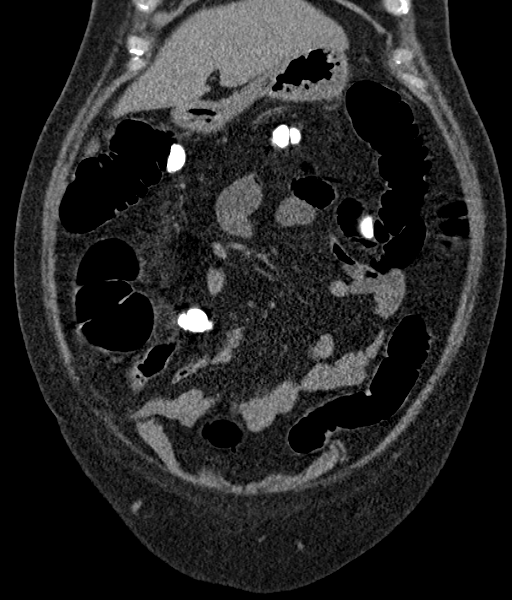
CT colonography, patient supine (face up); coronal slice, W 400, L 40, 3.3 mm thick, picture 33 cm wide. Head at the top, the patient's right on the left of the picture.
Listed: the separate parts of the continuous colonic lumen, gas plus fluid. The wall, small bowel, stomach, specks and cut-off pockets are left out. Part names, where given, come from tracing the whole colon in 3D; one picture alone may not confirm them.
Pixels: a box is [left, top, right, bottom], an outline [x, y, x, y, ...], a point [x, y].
The open lumen of the colon shows in 8 places.
1. Hepatic flexure running into the ascending colon, on the patient's right: outline [126, 121, 144, 124, 164, 135, 170, 146, 180, 146, 182, 165, 169, 170, 168, 149, 164, 167, 154, 158, 159, 173, 155, 182, 148, 184, 137, 177, 145, 192, 139, 194, 135, 190, 134, 201, 124, 199, 121, 209, 114, 204, 108, 217, 87, 230, 64, 224, 63, 201, 78, 179, 79, 167, 84, 161, 93, 160, 99, 169, 104, 169, 102, 157, 115, 162, 112, 155, 118, 158, 121, 153, 113, 146, 120, 126]; 3.1 cm wide; fluid fills about 5%, contrast-tagged, about 1930 HU, fluid at [167, 145, 183, 170].
2. Cecum-ascending junction, on the patient's right: [78, 282, 150, 350]; 2.8 cm wide; no fluid.
3. Ascending colon, on the patient's right: [80, 240, 135, 280]; 2.3 cm wide; gas only.
4. Transverse colon, on the patient's right: outline [193, 309, 198, 310, 204, 315, 203, 319, 206, 321, 207, 324, 205, 327, 201, 329, 191, 328, 179, 322, 181, 317, 183, 317, 190, 310]; 1.2 cm wide; filled with fluid, contrast-tagged, about 1840 HU.
5. Sigmoid colon, near the midline: [210, 423, 237, 444]; 1.4 cm wide; gas-filled, no fluid.
6. Sigmoid colon near the descending colon, on the patient's left: outline [407, 318, 417, 318, 423, 326, 425, 355, 419, 366, 413, 368, 416, 376, 396, 408, 388, 416, 367, 424, 344, 426, 335, 421, 332, 428, 326, 425, 322, 429, 318, 446, 305, 451, 293, 447, 290, 434, 304, 418, 354, 395, 373, 397, 374, 380, 382, 363, 392, 356, 390, 342]; 2.3 cm wide; gas-filled, no fluid.
7. Left colic (splenic) flexure running into the transverse colon, on the patient's left: outline [359, 82, 370, 82, 396, 94, 395, 105, 405, 104, 411, 117, 404, 127, 414, 126, 416, 133, 411, 140, 419, 140, 418, 149, 425, 151, 421, 162, 427, 166, 420, 177, 420, 197, 396, 232, 390, 230, 380, 214, 385, 209, 384, 196, 395, 189, 381, 173, 380, 158, 386, 148, 372, 145, 358, 132, 348, 107, 348, 93]; 3.0 cm wide; filled with gas.
8. Transverse colon, on the patient's left: [375, 222, 386, 239]; 0.6 cm wide; filled with gas.